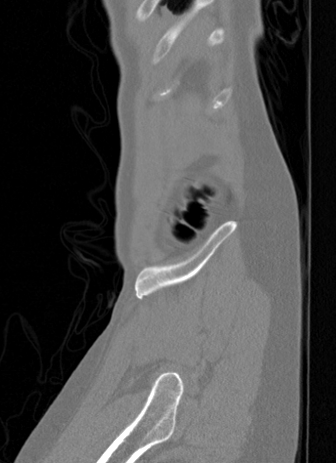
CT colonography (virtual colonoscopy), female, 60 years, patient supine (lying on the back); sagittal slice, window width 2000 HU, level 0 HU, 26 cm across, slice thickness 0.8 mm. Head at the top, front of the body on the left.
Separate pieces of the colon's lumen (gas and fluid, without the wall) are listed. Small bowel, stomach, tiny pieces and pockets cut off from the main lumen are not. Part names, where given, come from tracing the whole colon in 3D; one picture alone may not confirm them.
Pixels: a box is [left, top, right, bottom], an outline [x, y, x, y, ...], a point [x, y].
The plane lies 11 cm right of the midline. 2 separate pieces of colon lumen.
1. Ascending colon: [175, 223, 194, 239]; 1.1 cm wide; no fluid.
2. Ascending colon: [183, 202, 205, 227]; 1.3 cm wide; no fluid.